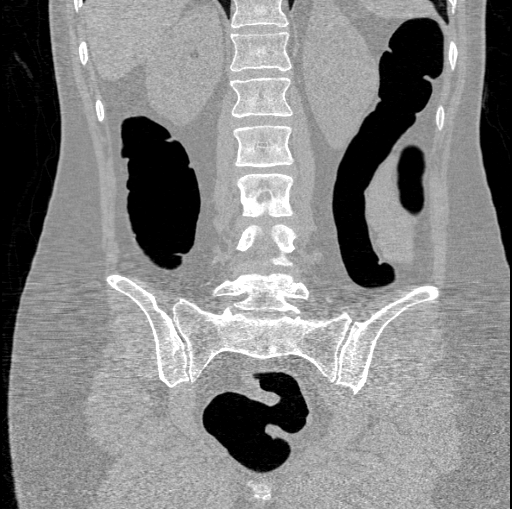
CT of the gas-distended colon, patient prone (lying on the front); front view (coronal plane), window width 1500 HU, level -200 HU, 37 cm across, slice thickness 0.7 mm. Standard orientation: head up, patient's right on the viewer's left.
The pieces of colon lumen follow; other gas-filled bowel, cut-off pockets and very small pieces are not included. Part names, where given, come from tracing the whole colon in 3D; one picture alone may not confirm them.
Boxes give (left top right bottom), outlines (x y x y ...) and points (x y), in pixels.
4 separate pieces of colon lumen.
Right colic (hepatic) flexure running into the ascending colon, on the patient's right, at (122 116 199 268): 5.1 cm wide, no fluid. Upper rectum or lowest sigmoid colon, near the midline, at outline (270 373 287 374 295 380 307 413 301 428 293 432 276 423 265 424 264 433 272 440 285 442 289 451 278 466 260 471 231 455 206 429 203 415 212 400 223 393 237 393 269 407 278 404 282 397 262 388 261 379 256 377): 3.8 cm wide, filled with gas. Descending colon running into the splenic flexure, on the patient's left, at outline (422 18 436 22 442 35 441 71 434 78 422 76 431 86 426 103 414 113 414 121 393 143 362 192 363 216 376 262 389 265 393 271 393 279 385 285 364 286 351 278 341 253 333 212 338 169 365 118 382 100 380 60 386 51 393 52 390 39 404 22): 3.7 cm wide, filled with gas. Transverse colon, on the patient's left, at (398 147 423 212): 1.8 cm wide, gas-filled, no fluid.